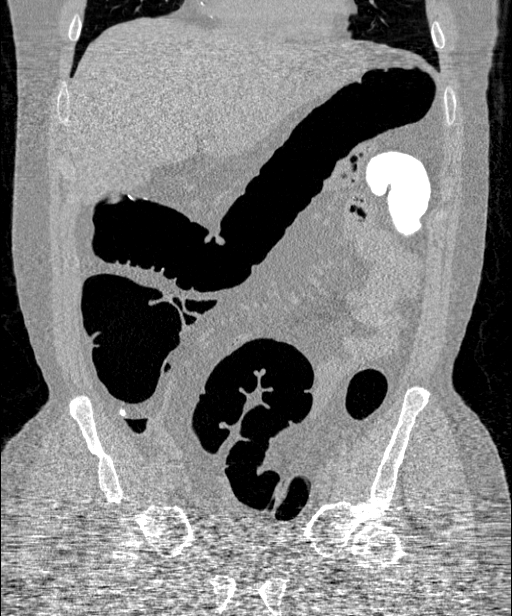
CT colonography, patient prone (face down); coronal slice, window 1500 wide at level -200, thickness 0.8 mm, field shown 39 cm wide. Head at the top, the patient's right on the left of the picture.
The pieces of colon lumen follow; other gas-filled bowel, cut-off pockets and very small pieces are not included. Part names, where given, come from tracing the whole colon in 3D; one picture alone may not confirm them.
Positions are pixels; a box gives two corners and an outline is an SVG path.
The open lumen of the colon shows in 6 places.
1. Colonic loop, on the patient's right: x1=82 y1=274 x2=180 y2=402; 5.3 cm wide; no fluid.
2. Colonic loop, across the midline: outline M392 68H417L431 78L434 94L427 111L339 157L319 192L239 284L183 289L163 266L156 271L129 259L107 262L95 253L96 205L116 204L124 196L171 208L207 230L205 244L214 238L223 246L221 221L296 126L344 87L360 84L365 73Z; 4.9 cm wide; gas-filled, no fluid.
3. Colonic loop, across the midline: outline M261 339L291 345L313 374L303 390L311 395L308 412L299 421L288 419L268 438L256 465L257 476L273 471L279 477L270 509L269 502L258 509L239 500L225 472L231 448L251 441L241 434L245 415L259 405L271 408L262 399L274 390L261 385L266 369L252 371L253 390L237 389L245 396L241 413L231 424H217L229 432L214 452L203 447L193 426L215 367Z; 3.3 cm wide; no fluid.
4. Colonic loop, on the patient's left: outline M295 477L303 479L306 486L307 498L305 503L303 506H298L295 508L300 510L297 514L292 516V518L278 519L275 515L279 511L277 509L282 503L285 502L283 501L286 498L290 488L289 487Z; 1.5 cm wide; gas only.
5. Colonic loop, on the patient's left: x1=346 y1=369 x2=386 y2=418; 2.8 cm wide; filled with gas.
6. Colonic loop, on the patient's left: x1=366 y1=151 x2=429 y2=235; 3.5 cm wide; fluid-filled, almost no gas, tagged bright, near 1080 HU.